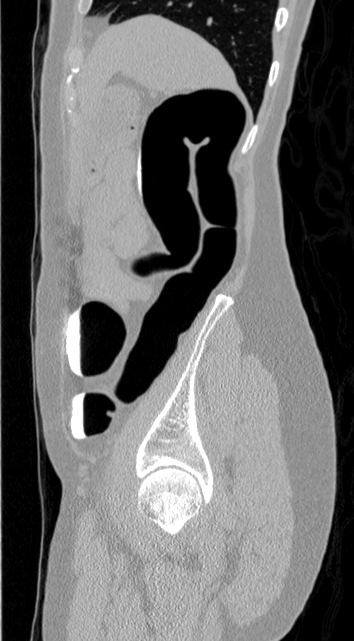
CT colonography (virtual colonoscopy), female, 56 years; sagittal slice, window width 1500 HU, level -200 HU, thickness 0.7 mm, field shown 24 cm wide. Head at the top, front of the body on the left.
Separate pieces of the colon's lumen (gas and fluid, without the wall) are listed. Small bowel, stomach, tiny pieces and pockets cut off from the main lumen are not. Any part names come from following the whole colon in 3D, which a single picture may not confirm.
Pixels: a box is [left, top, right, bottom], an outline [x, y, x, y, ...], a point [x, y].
Position: prone, as the fluid layers on the anterior side.
The plane lies 9 cm left of the midline. 3 separate pieces of colon lumen.
| Part | Place | Width | Content |
| --- | --- | --- | --- |
| transverse colon | [66, 302, 125, 374] | 3.9 cm | 25% of it is fluid, tagged bright, near 1400 HU, up to 12 mm deep, fluid at [66, 309, 82, 374] |
| sigmoid colon | [71, 393, 114, 437] | 2.3 cm | fluid fills about 40%, tagged bright, near 1150 HU, up to 11 mm deep, fluid at [71, 393, 86, 437] |
| stretch from the sigmoid-descending junction to the transverse colon | outline [202, 90, 230, 92, 244, 110, 242, 130, 226, 165, 235, 203, 234, 254, 229, 268, 210, 290, 190, 325, 176, 336, 175, 347, 161, 370, 143, 392, 125, 402, 116, 390, 145, 315, 171, 277, 193, 272, 202, 254, 206, 231, 225, 227, 210, 222, 199, 201, 196, 155, 211, 138, 205, 136, 194, 143, 184, 136, 182, 142, 188, 151, 186, 190, 198, 217, 196, 250, 182, 266, 153, 269, 146, 274, 135, 271, 135, 264, 141, 260, 171, 254, 138, 188, 139, 146, 145, 127, 151, 113, 167, 99] | 3.5 cm | a little fluid, tagged bright, near 590 HU, up to 4 mm deep, fluid at [137, 155, 142, 193] |